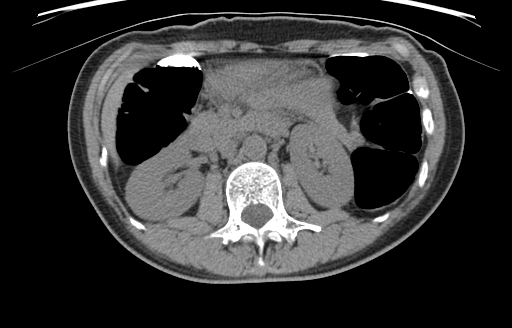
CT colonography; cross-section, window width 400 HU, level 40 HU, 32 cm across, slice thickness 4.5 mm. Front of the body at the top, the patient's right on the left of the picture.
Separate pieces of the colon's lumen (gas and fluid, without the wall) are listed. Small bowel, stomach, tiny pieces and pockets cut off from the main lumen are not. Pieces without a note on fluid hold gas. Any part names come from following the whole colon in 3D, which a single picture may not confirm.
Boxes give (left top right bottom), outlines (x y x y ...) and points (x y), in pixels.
Position: prone (lying on the front), as the fluid layers on the anterior side.
The slice lies about 9 cm above the iliac crests. 4 separate pieces of colon lumen.
Right colic (hepatic) flexure, on the patient's right, at outline (172 56 189 56 197 62 200 84 196 96 188 111 176 109 183 125 172 139 165 142 152 135 159 148 138 162 129 162 121 155 117 139 121 116 131 113 122 106 126 103 126 90 134 84 145 95 149 94 151 89 135 77 146 71 147 65): 3.1 cm wide, about 10% fluid, contrast-tagged, about 1040 HU, up to 9 mm deep, fluid at (146 56 199 70). Transverse colon, on the patient's left, at outline (349 52 372 54 373 57 391 61 403 73 407 88 384 97 374 95 365 103 361 101 359 97 363 91 359 89 356 92 328 66 329 60 335 54): 2.5 cm wide, fluid fills about 5%, tagged bright, near 320 HU, up to 4 mm deep, fluid at (343 52 372 57). Descending colon, on the patient's left, at (353 150 415 206): 2.4 cm wide. Transverse colon, on the patient's left, at outline (407 94 413 97 417 107 420 143 415 151 387 146 373 139 364 128 365 121 371 129 380 131 384 127 384 119 382 109 376 106): 2.2 cm wide.